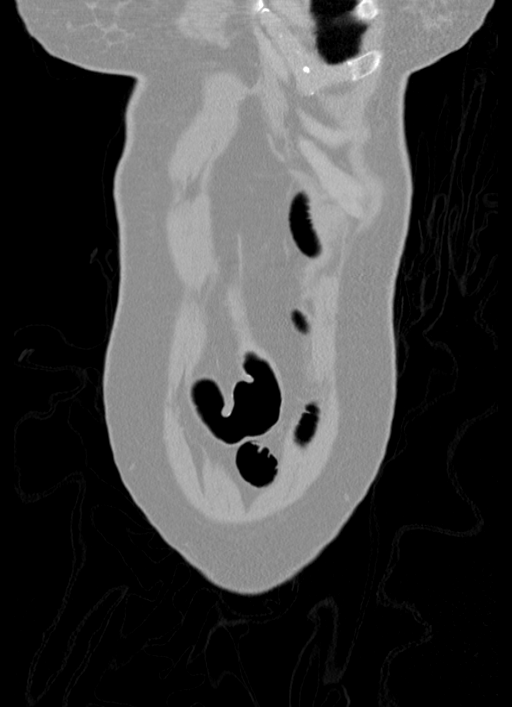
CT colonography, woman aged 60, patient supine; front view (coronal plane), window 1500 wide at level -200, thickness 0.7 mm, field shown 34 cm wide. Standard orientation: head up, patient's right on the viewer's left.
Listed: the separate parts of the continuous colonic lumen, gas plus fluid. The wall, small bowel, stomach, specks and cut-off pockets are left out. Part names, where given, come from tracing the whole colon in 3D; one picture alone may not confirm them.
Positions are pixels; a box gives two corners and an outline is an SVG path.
Colon lumen: one piece.
1. Transverse colon, near the midline: outline M249 357L265 363L274 377L280 399L277 419L257 435H245L236 442H226L205 422L194 398V388L201 381L212 382L221 396L220 414L223 418L229 417L235 405L237 384L254 381L245 368Z; 3.0 cm wide; gas-filled, no fluid.